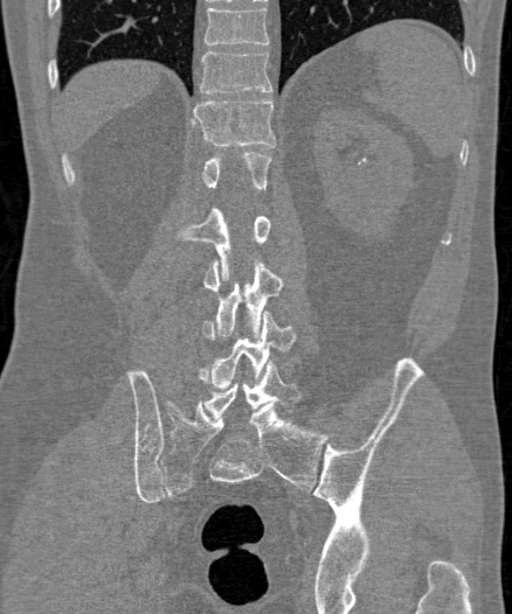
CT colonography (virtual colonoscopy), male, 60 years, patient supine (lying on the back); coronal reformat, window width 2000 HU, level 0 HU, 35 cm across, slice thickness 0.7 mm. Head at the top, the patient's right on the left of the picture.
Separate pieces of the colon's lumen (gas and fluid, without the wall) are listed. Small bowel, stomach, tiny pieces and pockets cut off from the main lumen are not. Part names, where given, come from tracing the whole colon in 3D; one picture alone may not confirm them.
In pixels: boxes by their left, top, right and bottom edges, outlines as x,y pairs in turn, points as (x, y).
Colon lumen: one piece.
1. Rectum, near the midline: (l=202, t=505, r=267, b=604); 3.5 cm wide; filled with gas.